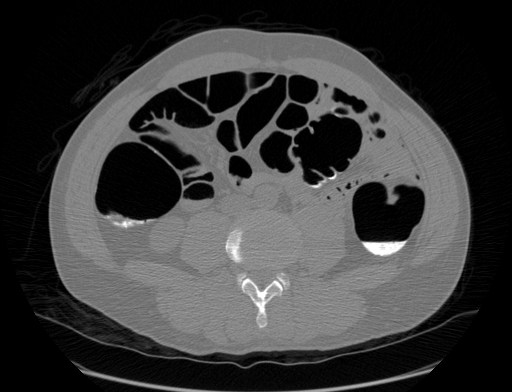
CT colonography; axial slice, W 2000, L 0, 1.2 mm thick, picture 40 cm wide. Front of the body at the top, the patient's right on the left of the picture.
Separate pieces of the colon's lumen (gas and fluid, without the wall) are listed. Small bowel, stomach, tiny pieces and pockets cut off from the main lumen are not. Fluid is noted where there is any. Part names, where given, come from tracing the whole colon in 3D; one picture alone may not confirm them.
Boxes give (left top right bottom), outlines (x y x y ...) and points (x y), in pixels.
Patient supine (face up): fluid settles along the posterior wall.
Height: about 1 cm above the top of the iliac crests. Colon lumen: 3 pieces.
1. Ascending colon, on the patient's right: (96 143 180 227); 5.7 cm wide; fluid fills about 5%, tagged (320 HU), fluid at (103 211 150 227).
2. Sigmoid colon, on the patient's left: outline (327 114 353 120 360 129 361 137 358 150 351 158 346 158 348 163 343 170 329 165 333 174 326 175 315 168 309 169 321 177 320 185 314 187 312 186 319 183 310 183 304 179 301 157 295 155 293 150 299 146 294 139 305 128 313 134 314 128 310 123 319 122); 3.4 cm wide; gas, with bright residue at its wall.
3. Descending colon near the sigmoid colon, on the patient's left: (353 183 423 255); 3.9 cm wide; fluid fills about 15%, contrast-tagged, about 1050 HU, up to 13 mm deep, fluid at (362 239 405 255).